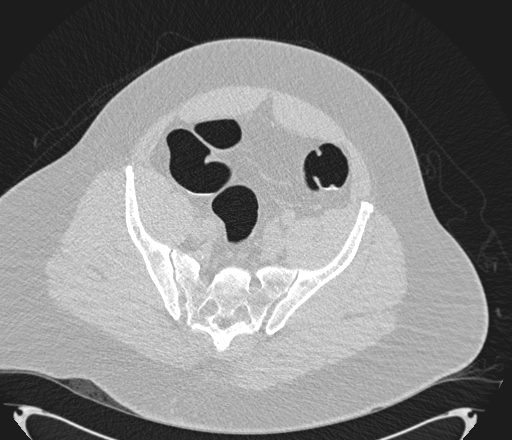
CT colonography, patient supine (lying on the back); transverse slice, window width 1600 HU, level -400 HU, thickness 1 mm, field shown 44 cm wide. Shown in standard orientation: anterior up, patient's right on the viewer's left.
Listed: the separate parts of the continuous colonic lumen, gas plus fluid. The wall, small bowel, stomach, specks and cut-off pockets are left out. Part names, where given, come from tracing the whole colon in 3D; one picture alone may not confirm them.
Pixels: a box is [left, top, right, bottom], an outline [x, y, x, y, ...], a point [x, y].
Level: about 7 cm below the iliac crests. 4 separate pieces of colon lumen.
1. Sigmoid colon, on the patient's right: outline [179, 129, 191, 133, 209, 150, 203, 159, 205, 165, 216, 162, 228, 169, 228, 178, 217, 190, 207, 195, 196, 195, 172, 175, 171, 151, 167, 137]; 2.9 cm wide; gas-filled, no fluid.
2. Sigmoid colon, near the midline: [195, 120, 240, 148]; 2.4 cm wide; no fluid.
3. Rectum near the sigmoid colon, near the midline: [212, 186, 257, 241]; 3.4 cm wide; no fluid.
4. Sigmoid-descending junction, on the patient's left: [304, 144, 347, 189]; 2.8 cm wide; gas, with bright residue at its wall.
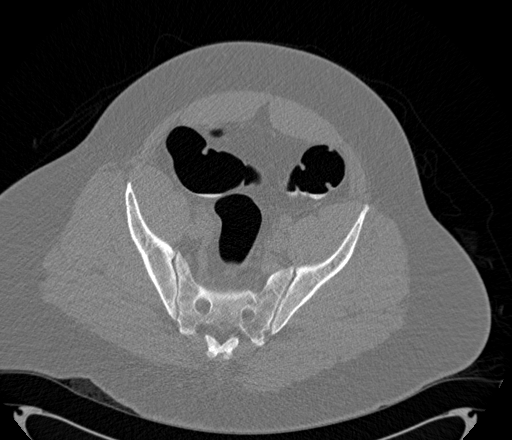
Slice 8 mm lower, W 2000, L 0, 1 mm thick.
3 separate pieces of colon lumen.
1. Sigmoid colon, on the patient's right: outline [177, 127, 190, 128, 203, 138, 205, 145, 200, 151, 203, 155, 210, 149, 230, 154, 245, 167, 250, 167, 256, 179, 245, 184, 243, 178, 217, 197, 196, 195, 177, 175, 167, 147, 167, 138]; 3.6 cm wide; under 5% fluid, tagged (430 HU), up to 4 mm deep, fluid at [196, 193, 220, 197].
2. Rectum near the sigmoid colon, near the midline: [215, 194, 260, 261]; 3.4 cm wide; gas only.
3. Sigmoid colon near the descending colon, on the patient's left: [288, 145, 343, 198]; 2.8 cm wide; about 10% fluid, tagged bright, near 410 HU, fluid at [289, 188, 324, 198].
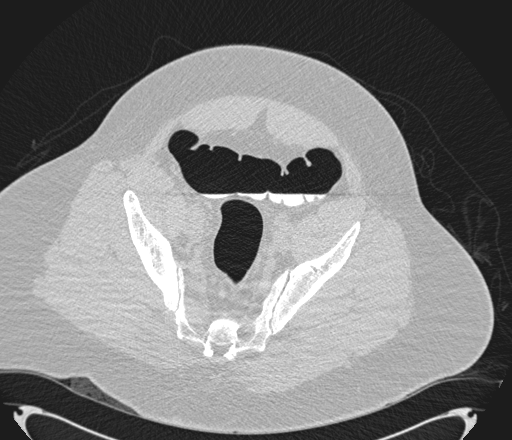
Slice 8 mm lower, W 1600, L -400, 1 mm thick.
Colon lumen: 2 pieces.
1. Sigmoid colon near the descending colon, across the midline: outline [181, 130, 197, 137, 188, 148, 192, 151, 207, 145, 210, 151, 214, 147, 231, 150, 238, 161, 244, 155, 268, 159, 279, 166, 282, 177, 289, 174, 287, 166, 293, 160, 302, 158, 310, 167, 312, 162, 306, 154, 313, 149, 325, 149, 339, 162, 340, 175, 323, 197, 297, 205, 268, 197, 256, 199, 238, 191, 220, 198, 206, 197, 186, 180, 170, 151, 171, 137]; 4.1 cm wide; about 10% fluid, tagged bright, near 510 HU, up to 14 mm deep, fluid at [245, 190, 324, 205] and [202, 193, 229, 198].
2. Rectum near the sigmoid colon, near the midline: [214, 200, 262, 281]; 3.6 cm wide; no fluid.